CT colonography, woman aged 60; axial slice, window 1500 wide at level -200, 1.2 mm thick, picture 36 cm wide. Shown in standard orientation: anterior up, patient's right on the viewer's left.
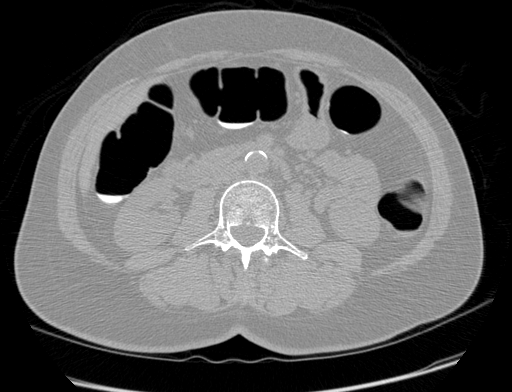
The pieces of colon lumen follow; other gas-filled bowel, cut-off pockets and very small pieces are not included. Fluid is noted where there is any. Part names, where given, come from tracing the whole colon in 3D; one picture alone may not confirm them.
Boxes give (left top right bottom), outlines (x y x y ...) and points (x y), in pixels.
Position: supine, as the fluid layers on the back side.
Level: about 5 cm above the top of the iliac crests. Colon lumen: 5 pieces.
| Part | Side | Place | Width | Content |
| --- | --- | --- | --- | --- |
| hepatic flexure | on the patient's right | outline (146 102 172 118 169 149 156 166 147 168 145 176 127 196 115 202 104 201 97 195 96 187 103 142 111 132 120 139 122 125) | 3.5 cm | 5% of it is fluid, tagged (720 HU), up to 8 mm deep, fluid at (97 192 127 202) |
| transverse colon near the hepatic flexure | on the patient's right | (149 85 172 107) | 1.2 cm | gas |
| transverse colon | near the midline | (190 67 286 128) | 2.9 cm | about 5% fluid, tagged bright, near 800 HU, up to 6 mm deep, fluid at (219 120 251 128) |
| transverse colon | on the patient's left | (330 86 380 133) | 3.1 cm | gas |
| descending colon | on the patient's left | outline (386 194 395 194 396 200 405 209 420 215 421 220 416 228 399 229 381 215 378 205 380 200) | 1.5 cm | gas |
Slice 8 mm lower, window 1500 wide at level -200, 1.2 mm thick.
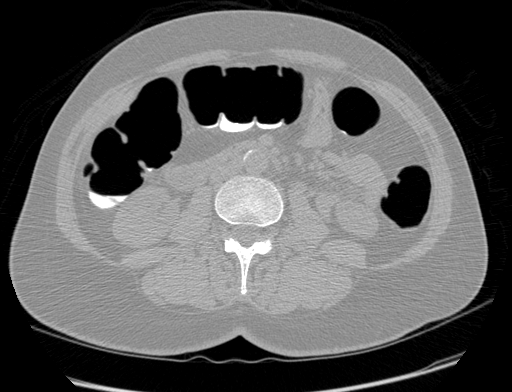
4 separate pieces of colon lumen.
| Part | Side | Place | Width | Content |
| --- | --- | --- | --- | --- |
| hepatic flexure | on the patient's right | outline (159 78 166 78 175 86 180 120 178 145 158 167 138 159 141 183 130 196 101 208 89 195 92 174 100 169 92 156 94 142 101 132 111 128 126 144 128 136 116 122 130 110 143 87) | 3.9 cm | about 5% fluid, tagged (740 HU), up to 14 mm deep, fluid at (89 189 131 208) |
| transverse colon | across the midline | (183 66 301 131) | 4.1 cm | fluid fills about 10%, tagged bright, near 850 HU, fluid at (206 116 283 131) |
| transverse colon | on the patient's left | (332 88 378 135) | 3.0 cm | gas |
| descending colon | on the patient's left | (381 166 430 226) | 2.8 cm | gas |
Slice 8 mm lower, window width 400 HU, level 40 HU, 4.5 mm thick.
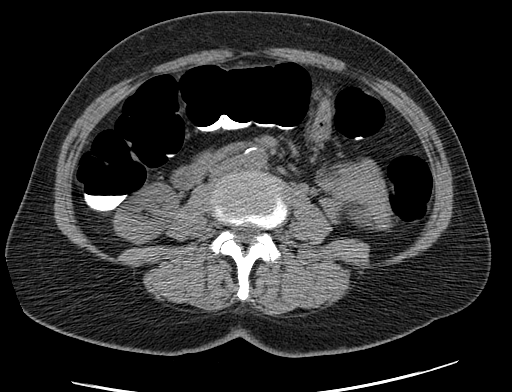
5 separate pieces of colon lumen.
| Part | Side | Place | Width | Content |
| --- | --- | --- | --- | --- |
| hepatic flexure running into the ascending colon | on the patient's right | outline (105 132 120 138 126 146 130 161 144 170 142 183 130 190 110 211 98 210 90 205 85 195 86 183 78 177 79 168 91 158 99 161 104 168 111 165 109 159 93 151 96 138) | 2.9 cm | fluid fills about 20%, tagged (750 HU), up to 14 mm deep, fluid at (85 192 129 211) |
| transverse colon running into the hepatic flexure | on the patient's right | outline (161 76 168 76 175 83 177 108 172 115 178 116 182 122 182 140 175 152 162 154 163 162 150 166 135 151 134 141 120 133 116 124 122 116 133 119 133 115 124 110 126 102 145 83) | 3.3 cm | gas |
| transverse colon | across the midline | (181 64 308 130) | 4.1 cm | fluid fills about 5%, contrast-tagged, about 850 HU, fluid at (198 114 259 130) and (269 123 284 129) |
| transverse colon | on the patient's left | (337 96 383 137) | 2.6 cm | gas |
| descending colon | on the patient's left | (390 158 430 214) | 2.4 cm | gas |